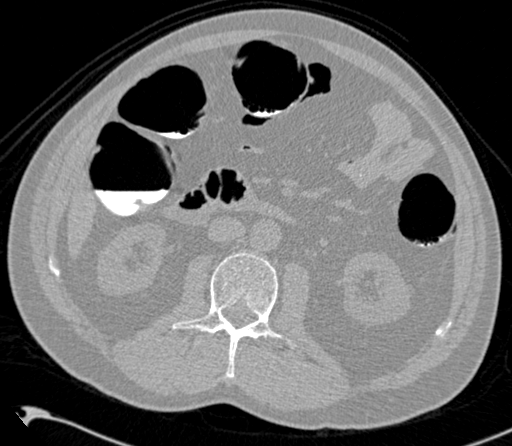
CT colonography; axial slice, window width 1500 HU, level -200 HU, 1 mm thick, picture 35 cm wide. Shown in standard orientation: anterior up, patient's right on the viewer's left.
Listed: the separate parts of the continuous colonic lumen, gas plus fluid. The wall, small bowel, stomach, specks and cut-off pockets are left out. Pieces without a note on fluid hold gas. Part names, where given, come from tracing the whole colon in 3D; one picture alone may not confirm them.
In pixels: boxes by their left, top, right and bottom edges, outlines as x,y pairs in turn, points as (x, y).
Position: supine (lying on the back), as the fluid layers on the back side.
The slice lies about 8 cm above the iliac crests. 4 separate pieces of colon lumen.
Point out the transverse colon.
On the patient's right, (l=118, t=66, r=205, b=137), 4.2 cm wide, a little fluid, tagged bright, near 990 HU, up to 5 mm deep, fluid at (l=160, t=130, r=187, b=137); near the midline, (l=232, t=41, r=306, b=111), 4.0 cm wide, gas, with bright residue at its wall.
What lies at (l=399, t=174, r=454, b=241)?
Descending colon, 3.6 cm wide.
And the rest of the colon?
Ascending colon, on the patient's right, (l=90, t=122, r=170, b=215), 4.6 cm wide, 25% of it is fluid, tagged (970 HU), up to 19 mm deep, fluid at (l=95, t=188, r=166, b=215).
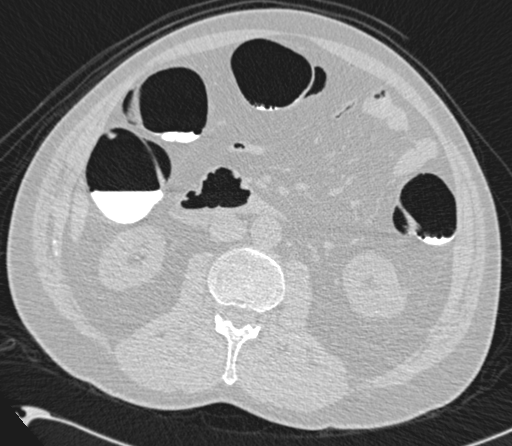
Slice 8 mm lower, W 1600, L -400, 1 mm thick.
The open lumen of the colon shows in 6 places.
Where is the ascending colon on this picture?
On the patient's right, (l=86, t=129, r=161, b=223), 4.6 cm wide, fluid fills about 35%, contrast-tagged, about 980 HU, up to 24 mm deep, fluid at (l=91, t=189, r=161, b=223); on the patient's right, outline (148,141,160,147,168,158,169,173,166,178,156,157,152,152,152,149,147,143), 0.8 cm wide.
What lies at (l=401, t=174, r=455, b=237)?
Descending colon, 3.1 cm wide, gas, with bright residue at its wall.
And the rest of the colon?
Transverse colon, on the patient's right, (l=140, t=68, r=206, b=141), 4.6 cm wide, fluid fills about 10%, tagged (1100 HU), up to 8 mm deep, fluid at (l=157, t=131, r=196, b=141).
Transverse colon, near the midline, (l=231, t=39, r=310, b=107), 4.2 cm wide, gas, with bright residue at its wall.
Descending colon, on the patient's left, (l=393, t=207, r=406, b=232), 0.8 cm wide.
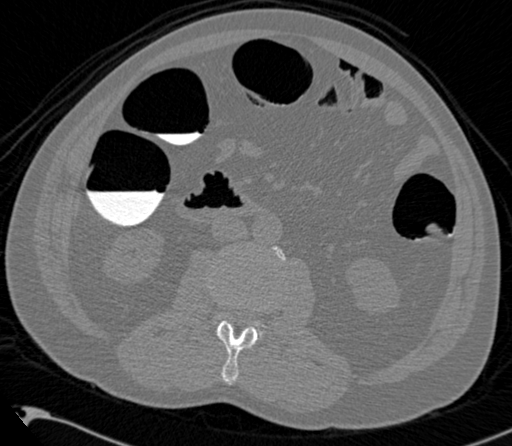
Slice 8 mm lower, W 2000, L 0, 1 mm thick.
Colon lumen: 4 pieces.
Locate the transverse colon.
On the patient's right, (l=123, t=69, r=208, b=144), 4.7 cm wide, about 10% fluid, tagged bright, near 1150 HU, up to 10 mm deep, fluid at (l=156, t=130, r=200, b=144); near the midline, (l=233, t=39, r=311, b=103), 3.8 cm wide.
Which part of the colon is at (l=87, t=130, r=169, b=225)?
Ascending colon, 5.1 cm wide, about 35% fluid, tagged bright, near 1000 HU, up to 25 mm deep, fluid at (l=87, t=189, r=163, b=225).
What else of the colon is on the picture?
Descending colon, on the patient's left, (l=393, t=174, r=455, b=238), 3.2 cm wide.